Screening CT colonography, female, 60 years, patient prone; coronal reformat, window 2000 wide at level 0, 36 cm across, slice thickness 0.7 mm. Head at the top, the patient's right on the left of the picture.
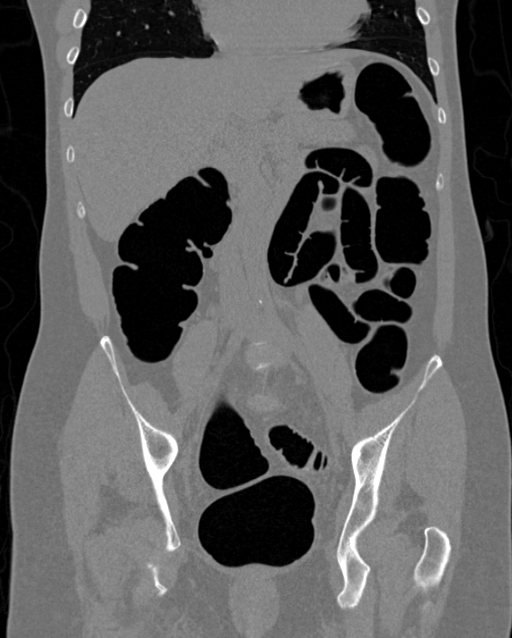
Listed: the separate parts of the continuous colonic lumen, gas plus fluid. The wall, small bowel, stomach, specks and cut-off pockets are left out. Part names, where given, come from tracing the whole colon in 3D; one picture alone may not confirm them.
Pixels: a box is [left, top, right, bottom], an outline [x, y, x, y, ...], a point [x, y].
7 separate pieces of colon lumen.
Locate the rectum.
Across the midline, [199, 476, 313, 565], 5.7 cm wide, gas only.
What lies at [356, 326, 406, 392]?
Sigmoid-descending junction, 2.6 cm wide, filled with gas.
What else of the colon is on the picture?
Stretch from the hepatic flexure to the upper cecum or lowest ascending colon, on the patient's right, outline [205, 168, 215, 169, 226, 182, 225, 206, 231, 213, 230, 222, 220, 240, 202, 243, 211, 251, 210, 257, 204, 257, 203, 251, 187, 238, 189, 245, 184, 249, 196, 253, 202, 273, 196, 284, 182, 283, 181, 287, 195, 293, 195, 308, 178, 322, 179, 336, 166, 357, 143, 360, 128, 344, 113, 293, 116, 268, 139, 268, 120, 257, 119, 241, 130, 225, 143, 226, 141, 213, 158, 200, 165, 200, 183, 179, 192, 177, 210, 187, 199, 174], 4.8 cm wide, no fluid.
Sigmoid colon near the rectum, near the midline, [200, 406, 267, 488], 4.0 cm wide, filled with gas.
Sigmoid colon, on the patient's left, outline [279, 426, 287, 427, 291, 430, 292, 434, 296, 434, 312, 445, 312, 449, 303, 466, 299, 467, 297, 463, 291, 463, 283, 454, 283, 448, 279, 447, 276, 449, 271, 443, 269, 436, 270, 431, 272, 428], 1.8 cm wide, gas only.
Descending colon running into the splenic flexure, on the patient's left, outline [372, 64, 390, 66, 403, 77, 410, 87, 403, 97, 415, 100, 425, 120, 429, 147, 416, 164, 405, 165, 392, 160, 383, 149, 384, 141, 376, 124, 357, 106, 357, 79, 362, 70], 3.4 cm wide, gas only.
Transverse colon, on the patient's left, [375, 177, 430, 262], 3.7 cm wide, gas-filled, no fluid.